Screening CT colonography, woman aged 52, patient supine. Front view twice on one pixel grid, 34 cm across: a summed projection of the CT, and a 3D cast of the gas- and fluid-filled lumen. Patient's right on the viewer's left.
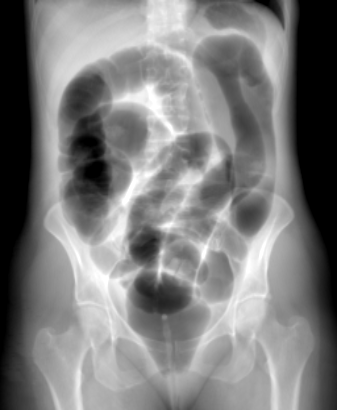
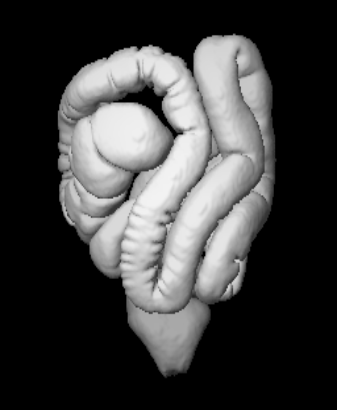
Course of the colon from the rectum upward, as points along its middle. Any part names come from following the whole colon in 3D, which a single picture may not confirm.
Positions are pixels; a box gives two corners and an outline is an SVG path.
Rectum: (x=169, y=367), (x=185, y=332), (x=170, y=306), (x=160, y=294).
Rectosigmoid region: (x=160, y=294), (x=180, y=271), (x=180, y=253).
Sigmoid colon: (x=180, y=253), (x=149, y=247), (x=142, y=223), (x=150, y=190), (x=174, y=164), (x=203, y=144), (x=221, y=169), (x=209, y=199), (x=173, y=205), (x=135, y=215), (x=109, y=246), (x=120, y=261), (x=152, y=240), (x=186, y=224), (x=219, y=239), (x=221, y=278), (x=211, y=281), (x=225, y=246).
Junction of the sigmoid and descending colon: (x=225, y=246), (x=243, y=218), (x=252, y=202), (x=254, y=185).
Descending colon: (x=254, y=185), (x=256, y=145), (x=252, y=106), (x=236, y=70).
Splenic flexure: (x=236, y=70), (x=212, y=51), (x=216, y=82).
Transverse colon: (x=216, y=82), (x=229, y=121), (x=245, y=156), (x=227, y=183), (x=202, y=210), (x=184, y=244), (x=177, y=284), (x=146, y=291), (x=140, y=255), (x=148, y=220), (x=170, y=187), (x=192, y=154), (x=190, y=118), (x=177, y=80), (x=144, y=66), (x=134, y=68).
Hepatic flexure: (x=134, y=68), (x=97, y=81), (x=83, y=99), (x=79, y=104).
Ascending colon: (x=79, y=104), (x=80, y=135), (x=82, y=170), (x=82, y=180).
Cecum-ascending junction: (x=82, y=180), (x=89, y=215), (x=93, y=207), (x=102, y=174), (x=93, y=159).
Cecum: (x=93, y=159), (x=111, y=131), (x=120, y=131).
Centerline length 210 cm. Gas 2,670 mL, fluid 80 mL. The largest share of the fluid, 20 mL, is in the descending colon. The lumen is widest in the cecum (5.2 cm). Above the top of the iliac crests, the splenic flexure rises 14 cm and the hepatic flexure 10 cm. The transverse colon dips 11 cm below the top of the iliac crests. The sigmoid colon loops up to 4 cm above the top of the iliac crests.